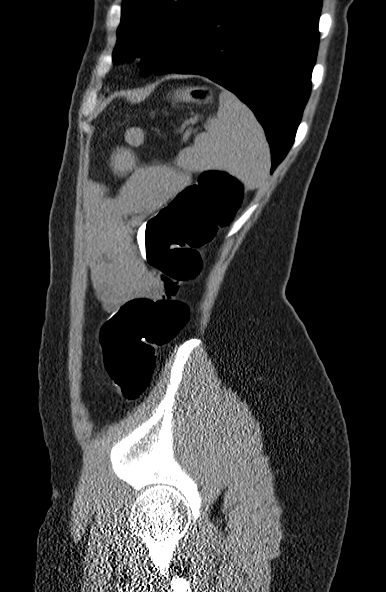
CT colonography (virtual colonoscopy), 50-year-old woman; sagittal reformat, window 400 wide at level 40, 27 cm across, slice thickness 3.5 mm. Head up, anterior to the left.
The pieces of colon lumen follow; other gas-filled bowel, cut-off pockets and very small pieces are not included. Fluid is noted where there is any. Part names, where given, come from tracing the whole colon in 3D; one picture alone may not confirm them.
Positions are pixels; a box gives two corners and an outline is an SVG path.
Patient prone (face down): fluid settles along the anterior wall.
The plane lies 9 cm left of the midline. Colon lumen: 2 pieces.
Descending colon near the sigmoid colon at outline M134 300L178 303L185 309V318L162 343L145 336L138 339L152 348V367L145 385L135 395L128 396L107 368L100 338L103 326Z: 3.1 cm wide. Descending colon at outline M213 172L228 175L239 184L238 204L228 221L215 224L216 229L207 241L191 245L184 239L181 244H168L169 251H194L199 260L198 268L190 276H173L144 257L138 242L139 229L186 189H203L201 175Z: 3.4 cm wide, fluid fills about 5%, contrast-tagged, about 1230 HU, up to 7 mm deep, fluid at x1=138 y1=223 x2=147 y2=257.